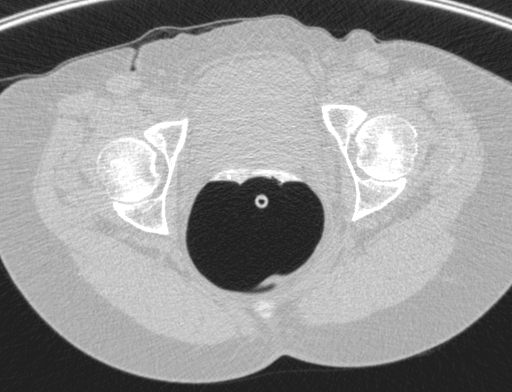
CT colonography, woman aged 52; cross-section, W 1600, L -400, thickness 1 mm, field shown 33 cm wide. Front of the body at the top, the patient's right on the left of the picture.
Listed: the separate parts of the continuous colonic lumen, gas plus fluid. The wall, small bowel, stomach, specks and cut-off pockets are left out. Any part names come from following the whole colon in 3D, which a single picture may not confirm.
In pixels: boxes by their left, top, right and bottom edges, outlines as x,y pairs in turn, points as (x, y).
Position: prone, as the fluid layers on the front side.
Level: about 12 cm below the iliac crests. The open lumen of the colon shows in one place.
Rectum, across the midline, at (l=187, t=168, r=322, b=290): 7.1 cm wide, fluid fills about 10%, tagged (260 HU), up to 10 mm deep, fluid at (l=208, t=168, r=304, b=183).
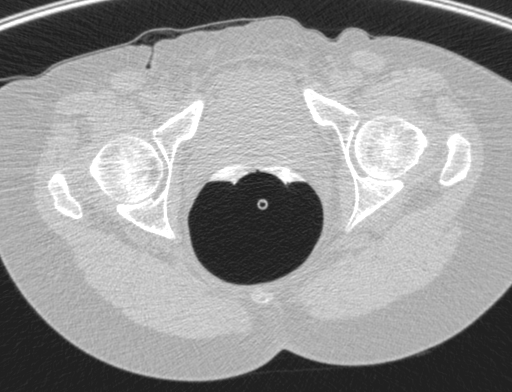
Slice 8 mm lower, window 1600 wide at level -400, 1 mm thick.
The open lumen of the colon shows in one place.
Rectum, across the midline, at (l=189, t=167, r=322, b=283): 7.3 cm wide, 5% of it is fluid, contrast-tagged, about 330 HU, up to 11 mm deep, fluid at (l=210, t=167, r=305, b=183).
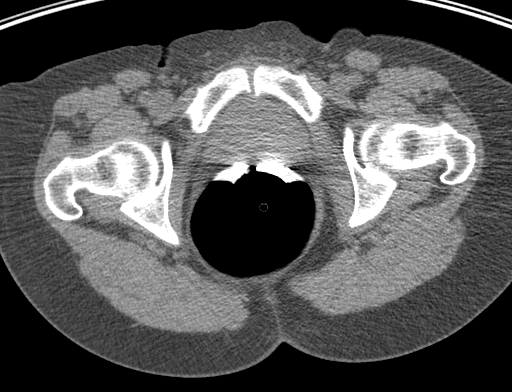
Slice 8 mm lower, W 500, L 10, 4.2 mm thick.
The open lumen of the colon shows in one place.
Rectum, near the midline, at (l=192, t=164, r=311, b=273): 6.7 cm wide, fluid fills about 10%, contrast-tagged, about 560 HU, up to 13 mm deep, fluid at (l=213, t=164, r=304, b=183).